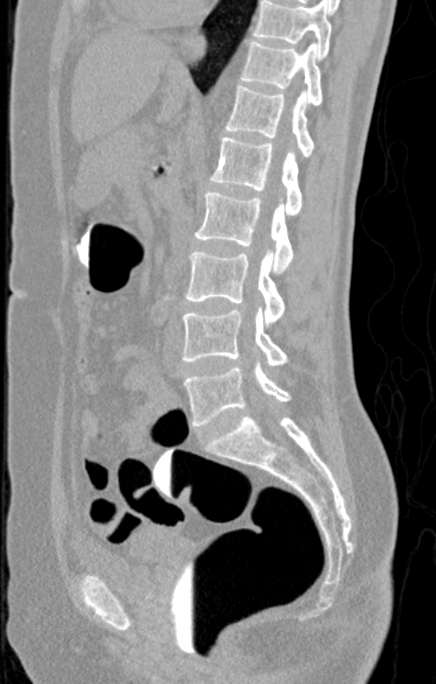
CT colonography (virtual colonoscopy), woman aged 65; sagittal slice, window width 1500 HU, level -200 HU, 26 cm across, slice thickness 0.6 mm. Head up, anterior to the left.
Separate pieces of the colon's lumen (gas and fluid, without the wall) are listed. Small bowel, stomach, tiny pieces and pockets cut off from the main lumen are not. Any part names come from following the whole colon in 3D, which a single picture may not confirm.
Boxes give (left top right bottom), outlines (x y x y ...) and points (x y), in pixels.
Patient prone (face down): fluid settles along the anterior wall.
The plane lies 1 cm right of the midline. The open lumen of the colon shows in 3 places.
1. Transverse colon: (76 224 142 291); 3.1 cm wide; 15% of it is fluid, tagged (750 HU), up to 11 mm deep, fluid at (76 225 93 267).
2. Sigmoid colon near the rectum: outline (167 451 191 453 245 476 250 490 240 514 223 522 207 518 191 501 191 484 183 486 176 496 167 496 153 475 157 461); 3.1 cm wide; 15% of it is fluid, tagged (860 HU), up to 13 mm deep, fluid at (153 451 174 497).
3. Rectum near the sigmoid colon: outline (268 487 298 498 310 515 322 547 319 574 293 600 258 609 225 624 206 652 200 653 195 645 194 568 193 646 183 648 177 641 172 595 186 579 186 565 195 565 197 558 228 532 249 530 261 534 263 530 253 521 252 512); 4.8 cm wide; 10% of it is fluid, contrast-tagged, about 820 HU, up to 14 mm deep, fluid at (172 565 195 648).